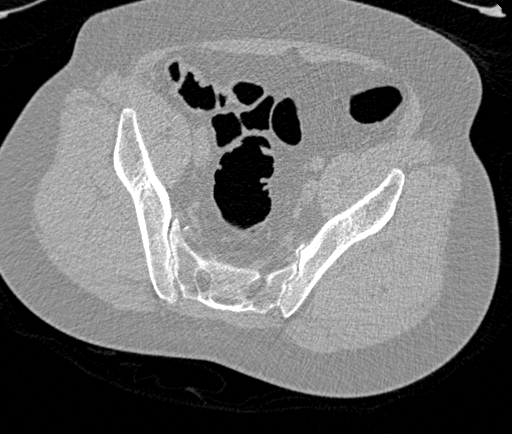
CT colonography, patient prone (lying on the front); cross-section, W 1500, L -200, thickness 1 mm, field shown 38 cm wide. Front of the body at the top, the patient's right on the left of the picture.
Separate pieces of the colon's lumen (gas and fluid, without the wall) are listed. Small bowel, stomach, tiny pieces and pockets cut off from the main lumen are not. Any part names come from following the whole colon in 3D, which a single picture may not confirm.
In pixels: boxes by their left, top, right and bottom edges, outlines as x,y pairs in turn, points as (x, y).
The slice lies about 9 cm below the iliac crests. 3 separate pieces of colon lumen.
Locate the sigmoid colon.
On the patient's left, (l=272, t=98, r=300, b=144), 1.9 cm wide, gas only; on the patient's left, (l=350, t=86, r=401, b=122), 2.4 cm wide, no fluid.
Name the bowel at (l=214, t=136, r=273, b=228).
Upper rectum or lowest sigmoid colon, 3.5 cm wide, filled with gas.